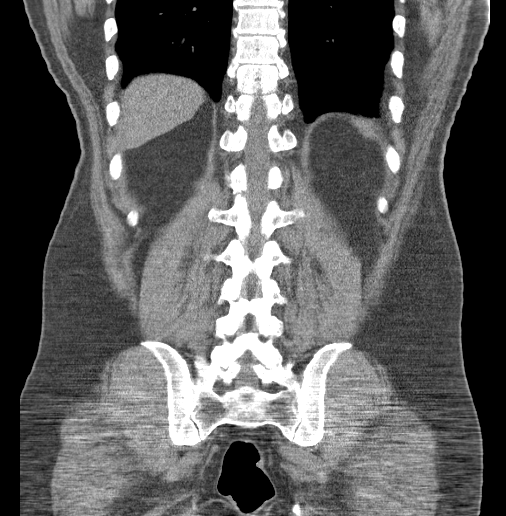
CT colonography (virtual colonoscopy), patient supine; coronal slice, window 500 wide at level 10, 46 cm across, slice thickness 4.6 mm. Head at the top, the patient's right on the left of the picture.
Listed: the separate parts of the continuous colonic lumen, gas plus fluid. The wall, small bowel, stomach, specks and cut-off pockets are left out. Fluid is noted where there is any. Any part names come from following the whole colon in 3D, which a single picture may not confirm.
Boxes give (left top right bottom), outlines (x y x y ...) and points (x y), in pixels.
One piece of colon lumen.
1. Rectum, near the midline: outline (237 443 249 444 253 447 258 458 253 464 267 478 273 492 270 497 247 512 242 510 231 493 221 492 218 485 224 470 226 454 232 445); 3.4 cm wide; gas, with bright residue at its wall.